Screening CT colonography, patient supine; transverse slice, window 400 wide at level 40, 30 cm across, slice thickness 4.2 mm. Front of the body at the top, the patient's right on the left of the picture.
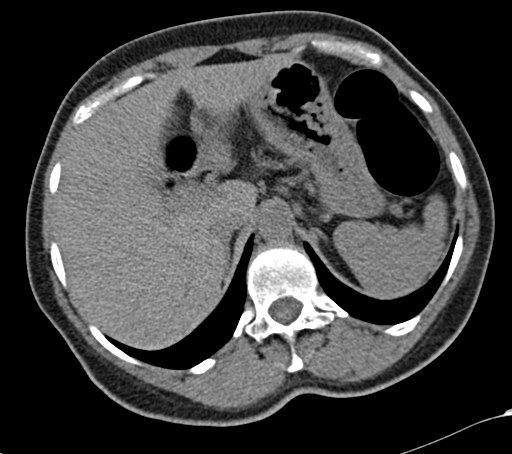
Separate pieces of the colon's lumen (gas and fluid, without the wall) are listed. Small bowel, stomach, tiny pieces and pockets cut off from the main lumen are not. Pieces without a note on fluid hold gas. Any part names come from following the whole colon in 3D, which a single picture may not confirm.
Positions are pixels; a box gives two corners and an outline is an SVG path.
Height: about 14 cm above the top of the iliac crests. Colon lumen: 3 pieces.
| Part | Side | Place | Width |
| --- | --- | --- | --- |
| colon | on the patient's right | x1=176 y1=145 x2=190 y2=162 | 0.8 cm |
| colon | on the patient's left | x1=336 y1=71 x2=395 y2=116 | 2.2 cm |
| colon | on the patient's left | x1=359 y1=107 x2=437 y2=194 | 3.9 cm |